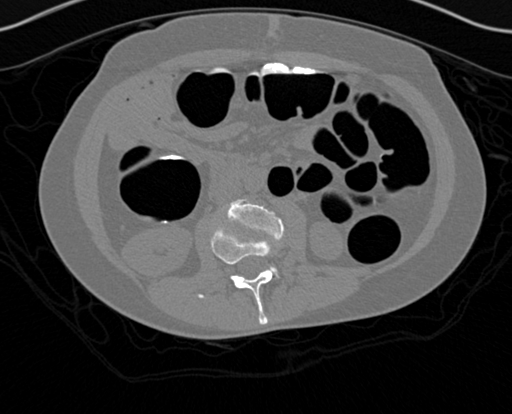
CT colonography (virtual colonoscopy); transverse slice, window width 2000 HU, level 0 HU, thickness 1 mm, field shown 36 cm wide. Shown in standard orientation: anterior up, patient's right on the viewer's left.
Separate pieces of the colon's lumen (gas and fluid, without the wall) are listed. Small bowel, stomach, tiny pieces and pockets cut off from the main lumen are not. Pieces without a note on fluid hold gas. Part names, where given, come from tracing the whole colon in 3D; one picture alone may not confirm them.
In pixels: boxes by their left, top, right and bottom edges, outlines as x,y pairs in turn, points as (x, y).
The fluid lies against the front wall of the bowel, so the patient is prone.
Height: about 5 cm above the iliac crests. 7 separate pieces of colon lumen.
Ascending colon near the hepatic flexure, on the patient's right, at outline (137,147,145,147,149,149,147,154,126,168,121,169,121,161,124,155): 0.9 cm wide. Ascending colon near the hepatic flexure, on the patient's right, at (l=120, t=155, r=199, b=219): 4.2 cm wide, under 5% fluid, tagged (1510 HU), up to 4 mm deep, fluid at (l=163, t=155, r=181, b=159). Transverse colon, on the patient's right, at (l=177, t=68, r=233, b=126): 3.4 cm wide, about 5% fluid, contrast-tagged, about 580 HU, up to 6 mm deep, fluid at (l=207, t=68, r=228, b=75). Transverse colon, on the patient's left, at (l=245, t=62, r=333, b=119): 2.9 cm wide, fluid fills about 15%, tagged (1220 HU), up to 11 mm deep, fluid at (l=250, t=62, r=321, b=77). Transverse colon, on the patient's left, at (l=334, t=83, r=348, b=102): 0.8 cm wide. Descending colon, on the patient's left, at (l=348, t=216, r=399, b=262): 3.1 cm wide. Transverse colon, on the patient's left, at outline (368,94,376,98,378,105,385,103,403,112,418,129,428,158,428,173,421,183,406,184,396,189,389,189,384,184,383,179,388,175,379,165,383,162,382,157,392,155,394,149,382,147,369,125,369,119,363,118,358,111,357,103): 2.7 cm wide.